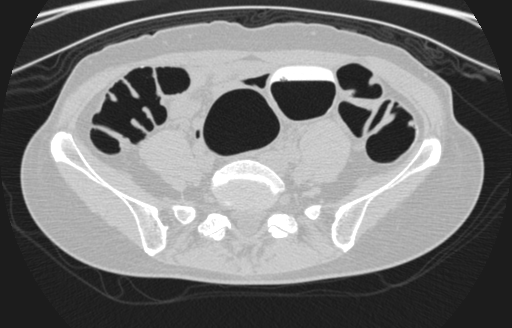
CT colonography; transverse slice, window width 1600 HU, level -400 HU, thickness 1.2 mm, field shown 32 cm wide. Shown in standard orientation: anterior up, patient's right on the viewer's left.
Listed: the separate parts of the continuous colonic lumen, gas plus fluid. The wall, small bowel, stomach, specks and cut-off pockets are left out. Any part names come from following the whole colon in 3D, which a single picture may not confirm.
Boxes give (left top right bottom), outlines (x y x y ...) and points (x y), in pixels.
Position: prone (face down), as the fluid layers on the anterior side.
Level: about 2 cm below the iliac crests. 9 separate pieces of colon lumen.
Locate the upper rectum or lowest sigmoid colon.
Near the midline, (204 89 278 154), 3.8 cm wide, no fluid.
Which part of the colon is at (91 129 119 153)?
Ascending colon, 1.0 cm wide, no fluid.
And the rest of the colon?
Ascending colon near the cecum, on the patient's right, outline (146 67 151 69 150 75 154 82 154 93 159 98 158 103 165 109 164 120 158 124 151 110 143 105 140 109 152 128 147 129 132 117 129 123 144 134 135 142 107 125 94 123 94 116 102 110 107 98 112 102 118 101 110 89 119 81 126 86 133 98 140 97 125 77 135 69), 1.7 cm wide, filled with gas.
Cecum near the ascending colon, on the patient's right, (157 67 189 93), 1.6 cm wide, filled with gas.
Sigmoid colon, on the patient's left, (270 66 334 119), 3.3 cm wide, 30% of it is fluid, contrast-tagged, about 450 HU, up to 12 mm deep, fluid at (270 66 334 84).
Sigmoid colon near the descending colon, on the patient's left, outline (350 64 359 65 371 73 367 80 367 84 369 86 376 84 380 87 381 92 377 97 355 96 354 95 357 91 355 88 343 88 341 86 337 72 340 68), 1.5 cm wide, gas-filled, no fluid.
Sigmoid-descending junction, on the patient's left, outline (342 102 348 103 370 112 361 127 361 132 359 136 357 136 352 131 339 112 339 105), 1.3 cm wide, filled with gas.
Sigmoid-descending junction, on the patient's left, outline (395 103 397 104 396 108 401 108 411 117 406 122 406 126 414 130 413 139 408 147 394 159 389 161 374 160 367 152 367 141 372 135 377 134 394 120 397 113 395 111 391 112), 1.9 cm wide, gas-filled, no fluid.
Sigmoid-descending junction, on the patient's left, (370 101 389 129), 0.4 cm wide, gas-filled, no fluid.